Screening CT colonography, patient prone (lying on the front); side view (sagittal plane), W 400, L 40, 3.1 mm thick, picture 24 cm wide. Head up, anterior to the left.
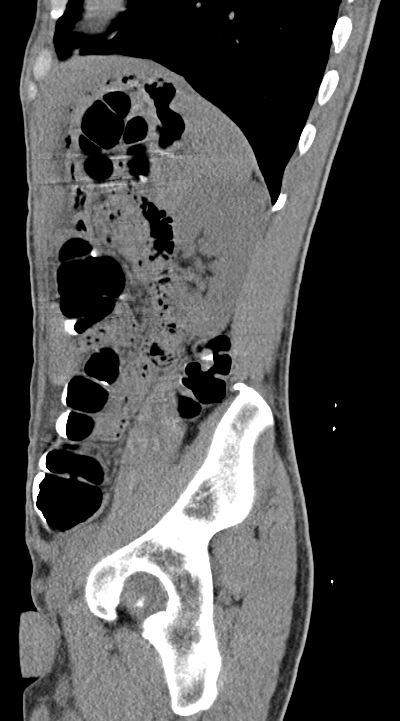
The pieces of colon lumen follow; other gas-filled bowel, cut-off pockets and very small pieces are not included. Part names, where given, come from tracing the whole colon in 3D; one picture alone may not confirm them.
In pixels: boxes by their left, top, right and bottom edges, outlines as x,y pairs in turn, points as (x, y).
The plane lies 7 cm left of the midline. 15 separate pieces of colon lumen.
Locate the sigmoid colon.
(l=33, t=473, r=100, b=527), 2.8 cm wide, fluid fills about 5%, contrast-tagged, about 1660 HU, up to 7 mm deep, fluid at (l=33, t=475, r=44, b=500); outline (52,452,57,452,58,454,67,456,68,458,90,460,97,465,99,469,99,479,96,481,89,479,77,471,59,471,51,470,48,467,43,468,41,466,42,458,45,456,46,463,48,455), 1.1 cm wide, about 5% fluid, tagged (1030 HU), up to 4 mm deep, fluid at (l=41, t=456, r=46, b=468); (l=57, t=413, r=90, b=438), 1.5 cm wide, fluid fills about 25%, contrast-tagged, about 1220 HU, up to 7 mm deep, fluid at (l=57, t=413, r=68, b=436); (l=63, t=378, r=105, b=411), 1.8 cm wide, gas-filled; some tagged residue lies along the wall; (l=87, t=351, r=116, b=381), 1.4 cm wide, gas only.
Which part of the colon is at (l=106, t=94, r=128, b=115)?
Left colic (splenic) flexure, 1.0 cm wide, gas only.
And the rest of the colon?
Transverse colon, (l=59, t=258, r=123, b=331), 2.5 cm wide, a little fluid, tagged bright, near 890 HU, up to 6 mm deep, fluid at (l=66, t=321, r=75, b=330).
Transverse colon, (l=61, t=241, r=88, b=257), 0.8 cm wide, gas-filled, no fluid.
Left colic (splenic) flexure, (l=81, t=138, r=98, b=152), 0.6 cm wide, no fluid.
Left colic (splenic) flexure, (l=83, t=103, r=122, b=146), 1.9 cm wide, gas-filled, no fluid.
Transverse colon near the left colic (splenic) flexure, (l=87, t=159, r=109, b=178), 1.1 cm wide, gas-filled, no fluid.
Descending colon near the left colic (splenic) flexure, (l=125, t=119, r=144, b=141), 1.0 cm wide, no fluid.
Sigmoid-descending junction, (l=183, t=399, r=198, b=414), 0.8 cm wide, gas only.
Descending colon near the sigmoid colon, outline (214,355,217,357,227,356,229,359,227,372,212,371,209,374,215,381,223,383,223,394,222,397,216,401,203,402,194,390,185,384,184,381,188,381,191,378,186,369,188,365,197,364,201,373,207,373,215,365), 1.4 cm wide, filled with gas.
Descending colon, (l=211, t=338, r=227, b=348), 0.7 cm wide, gas-filled, no fluid.